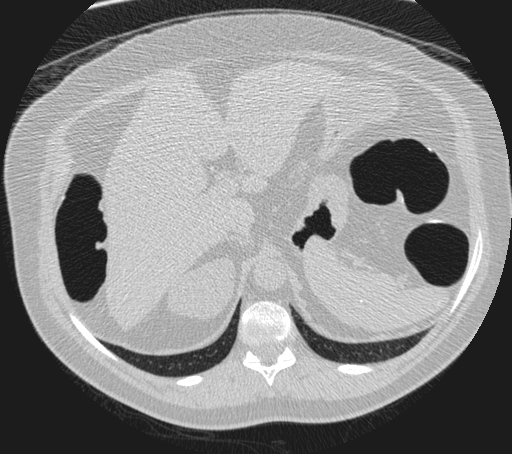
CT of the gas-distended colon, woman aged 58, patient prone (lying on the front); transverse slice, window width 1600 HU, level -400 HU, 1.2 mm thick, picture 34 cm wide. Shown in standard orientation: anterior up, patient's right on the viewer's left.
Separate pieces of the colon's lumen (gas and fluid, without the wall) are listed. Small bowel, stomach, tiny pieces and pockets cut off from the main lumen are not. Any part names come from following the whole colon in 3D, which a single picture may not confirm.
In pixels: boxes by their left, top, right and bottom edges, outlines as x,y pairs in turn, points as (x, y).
Level: about 16 cm above the top of the iliac crests. Colon lumen: 3 pieces.
1. Loop of colon, on the patient's right: (l=55, t=175, r=106, b=301); 3.1 cm wide; no fluid.
2. Loop of colon, on the patient's left: (l=350, t=139, r=448, b=213); 3.3 cm wide; gas only.
3. Loop of colon, on the patient's left: (l=405, t=224, r=467, b=285); 3.6 cm wide; filled with gas.